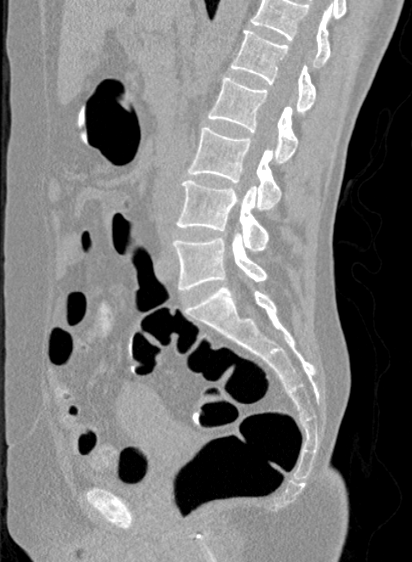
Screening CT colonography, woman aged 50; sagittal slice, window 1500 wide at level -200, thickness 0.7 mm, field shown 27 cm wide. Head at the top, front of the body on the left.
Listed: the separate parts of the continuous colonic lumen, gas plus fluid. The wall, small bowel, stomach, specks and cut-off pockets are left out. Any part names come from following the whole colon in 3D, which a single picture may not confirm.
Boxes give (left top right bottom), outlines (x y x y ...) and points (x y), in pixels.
The fluid lies against the anterior wall of the bowel, so the patient is prone.
The plane lies 1 cm right of the midline. 6 separate pieces of colon lumen.
Transverse colon at (79 79 139 164): 3.2 cm wide, 5% of it is fluid, contrast-tagged, about 590 HU, up to 6 mm deep, fluid at (79 108 87 140). Sigmoid colon at outline (131 333 134 333 135 335 136 333 139 333 148 343 159 349 153 356 154 364 152 369 145 374 139 374 135 369 134 371 131 371 130 369 131 365 136 366 137 369 143 365 135 358 132 360 128 358 128 338 130 337): 1.4 cm wide, fluid fills about 15%, tagged bright, near 250 HU, up to 5 mm deep, fluid at (128 335 134 360). Sigmoid colon at outline (163 308 167 309 171 316 174 316 178 310 185 320 197 328 194 341 186 351 179 351 178 339 180 336 178 332 172 331 168 336 169 341 163 344 149 331 143 329 142 321 145 317): 1.7 cm wide, filled with gas. Rectum at outline (262 414 290 417 301 437 290 470 267 461 282 476 278 486 263 495 232 495 202 501 183 514 175 492 182 468 212 440 233 435 245 444 241 423 247 417): 3.9 cm wide, filled with gas. Sigmoid colon near the rectum at outline (203 341 208 343 212 350 228 349 239 358 250 361 258 367 264 373 267 384 263 396 254 402 244 403 227 391 225 388 235 370 234 363 227 366 215 380 206 379 202 371 191 369 188 364 189 356): 2.3 cm wide, no fluid. Sigmoid colon at (200 401 237 425): 1.6 cm wide, filled with gas.